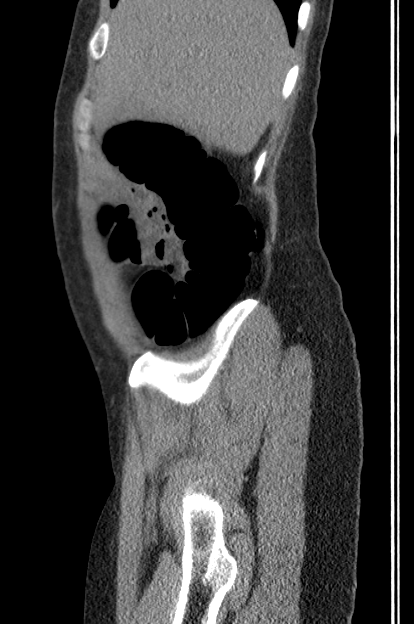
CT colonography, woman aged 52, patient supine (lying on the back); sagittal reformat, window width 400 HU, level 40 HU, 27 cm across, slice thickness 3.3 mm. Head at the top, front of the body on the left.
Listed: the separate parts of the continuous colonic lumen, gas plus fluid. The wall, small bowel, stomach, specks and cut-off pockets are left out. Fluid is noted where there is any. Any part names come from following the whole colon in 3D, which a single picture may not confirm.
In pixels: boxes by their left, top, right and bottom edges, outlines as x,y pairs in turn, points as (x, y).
The plane lies 10 cm right of the midline. 4 separate pieces of colon lumen.
1. Stretch from the right colic (hepatic) flexure to the cecum-ascending junction: outline (134,125,165,127,178,131,183,139,193,140,196,150,203,153,202,160,213,159,221,165,234,186,234,201,225,208,240,208,249,220,253,240,245,253,247,265,240,284,229,301,196,332,192,332,177,295,178,283,193,287,187,279,189,272,205,275,191,265,202,260,189,258,185,250,186,242,195,237,178,234,178,224,171,219,163,195,150,188,146,179,130,177,121,168,122,162,110,156,106,144,114,131); 4.2 cm wide.
2. Cecum near the ascending colon: (l=112, t=223, r=131, b=254); 1.2 cm wide.
3. Cecum-ascending junction: outline (149,274,163,275,169,280,171,285,171,295,151,334,149,334,140,313,135,293,138,283,144,276); 2.3 cm wide.
4. Cecum-ascending junction: outline (173,302,175,302,181,314,184,336,182,340,176,342,159,342,156,340,158,332,167,311); 1.6 cm wide.